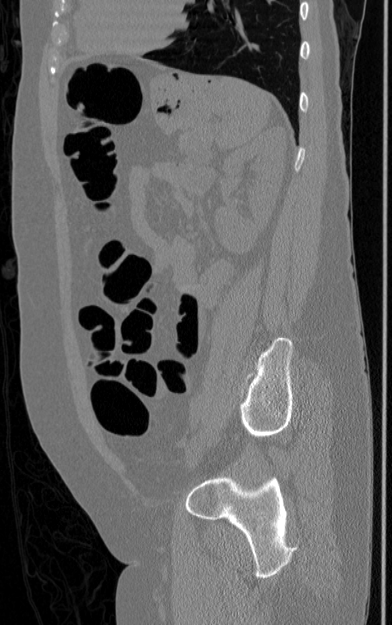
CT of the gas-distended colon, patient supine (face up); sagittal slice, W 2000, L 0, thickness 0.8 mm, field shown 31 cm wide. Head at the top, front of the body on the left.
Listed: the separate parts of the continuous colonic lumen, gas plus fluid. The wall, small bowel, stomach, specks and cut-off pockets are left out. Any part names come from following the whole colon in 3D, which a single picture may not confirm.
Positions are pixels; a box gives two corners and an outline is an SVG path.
The plane lies 5 cm left of the midline. 5 separate pieces of colon lumen.
1. Transverse colon: x1=64 y1=127 x2=116 y2=200; 2.6 cm wide; filled with gas.
2. Transverse colon near the splenic flexure: x1=67 y1=64 x2=141 y2=123; 4.0 cm wide; filled with gas.
3. Sigmoid colon: x1=91 y1=380 x2=148 y2=434; 3.4 cm wide; gas-filled, no fluid.
4. Transverse colon: x1=99 y1=241 x2=123 y2=267; 1.4 cm wide; gas-filled, no fluid.
5. Transverse colon: outline M129 255L142 257L146 260L150 266V274L136 295L123 301L126 303H117L105 294L106 280L103 279V275L108 277L115 272Z; 2.4 cm wide; no fluid.